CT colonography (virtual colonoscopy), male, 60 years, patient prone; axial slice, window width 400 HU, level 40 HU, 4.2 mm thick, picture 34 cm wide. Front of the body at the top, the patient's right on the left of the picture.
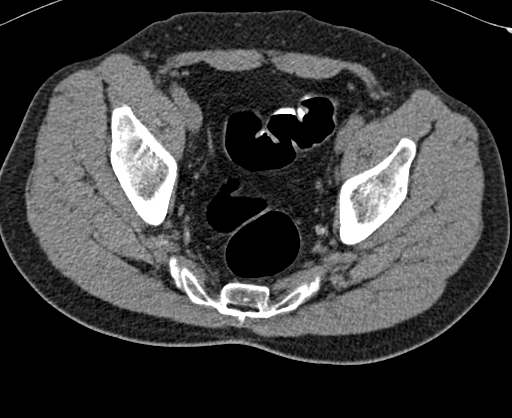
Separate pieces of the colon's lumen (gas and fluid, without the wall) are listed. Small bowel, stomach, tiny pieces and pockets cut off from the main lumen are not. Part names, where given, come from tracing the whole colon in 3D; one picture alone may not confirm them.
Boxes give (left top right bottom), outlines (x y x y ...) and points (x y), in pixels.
Height: about 10 cm below the iliac crests. Colon lumen: 3 pieces.
Rectosigmoid region, near the midline, at (209 198 261 227): 1.8 cm wide, filled with gas. Sigmoid colon, near the midline, at outline (309 100 325 100 331 107 332 127 320 140 300 145 288 135 292 157 276 166 250 168 232 157 227 147 232 118 244 114 252 116 259 125 252 133 252 140 257 141 265 134 272 144 281 146 282 141 269 127 276 112 298 110 295 120 301 126 305 120 303 112 307 116 311 110 305 103): 1.8 cm wide, under 5% fluid, tagged (660 HU), up to 7 mm deep, fluid at (276 109 298 118). Rectum, near the midline, at (227 213 297 275): 3.5 cm wide, gas-filled, no fluid.
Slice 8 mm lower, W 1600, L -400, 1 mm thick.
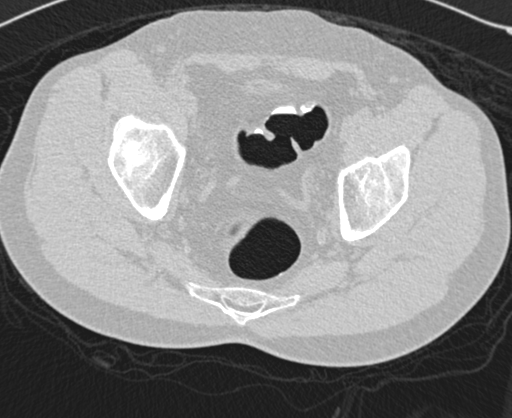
Colon lumen: 2 pieces.
Rectum, near the midline, at (229 219 299 278): 3.4 cm wide, gas only. Sigmoid colon, near the midline, at outline (287 106 297 110 302 106 311 107 312 111 315 107 322 109 327 123 322 136 308 148 302 149 291 135 289 140 295 158 277 166 267 167 245 160 240 151 239 134 242 131 246 137 261 135 271 142 276 135 265 124 275 109): 2.3 cm wide, fluid fills about 10%, contrast-tagged, about 740 HU, up to 7 mm deep, fluid at (272 106 311 116).
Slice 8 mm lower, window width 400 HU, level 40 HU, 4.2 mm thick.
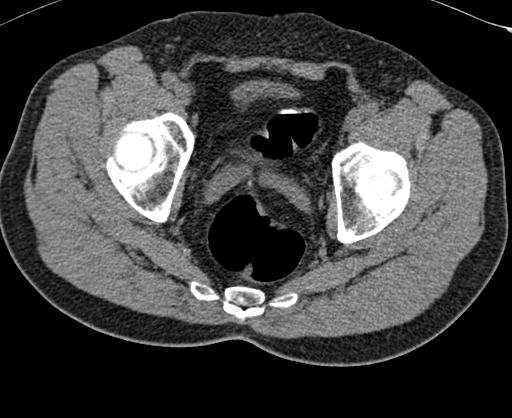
3 separate pieces of colon lumen.
Rectum, near the midline, at (210 201 266 266): 3.0 cm wide, filled with gas. Rectum, near the midline, at (255 233 303 279): 2.2 cm wide, gas only. Sigmoid colon, near the midline, at outline (286 111 294 111 299 116 309 115 313 118 314 124 308 138 300 144 290 133 288 135 290 146 285 152 273 151 273 149 270 150 259 146 257 141 260 138 266 141 269 140 270 124 283 116 283 112): 1.5 cm wide, gas-filled, no fluid.